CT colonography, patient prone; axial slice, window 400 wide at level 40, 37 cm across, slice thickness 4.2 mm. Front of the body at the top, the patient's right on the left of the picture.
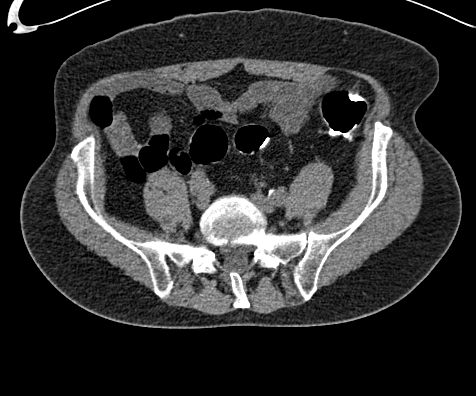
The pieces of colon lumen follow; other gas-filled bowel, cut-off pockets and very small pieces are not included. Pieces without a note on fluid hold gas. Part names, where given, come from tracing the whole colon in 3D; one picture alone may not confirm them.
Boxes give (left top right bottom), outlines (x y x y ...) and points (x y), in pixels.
The slice lies about 4 cm below the iliac crests. 3 separate pieces of colon lumen.
1. Colonic loop, near the midline: (192 126 226 161); 2.6 cm wide.
2. Colonic loop, near the midline: (236 126 267 149); 1.6 cm wide; gas-filled; some tagged residue lies along the wall.
3. Colonic loop, on the patient's left: (323 94 365 131); 2.3 cm wide; about 5% fluid, tagged bright, near 1220 HU, up to 5 mm deep, fluid at (350 97 362 102).